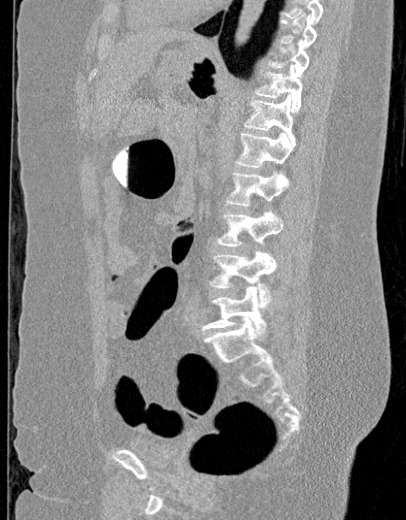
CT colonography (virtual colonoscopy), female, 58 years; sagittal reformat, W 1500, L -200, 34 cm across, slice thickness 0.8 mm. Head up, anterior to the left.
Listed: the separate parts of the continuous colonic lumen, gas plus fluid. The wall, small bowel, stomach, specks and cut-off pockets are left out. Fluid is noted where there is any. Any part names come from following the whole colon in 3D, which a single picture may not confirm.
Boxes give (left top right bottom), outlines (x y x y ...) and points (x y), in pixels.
Position: prone (face down), as the fluid layers on the front side.
The plane lies 2 cm left of the midline. Colon lumen: 5 pieces.
| Part | Place | Width | Content |
| --- | --- | --- | --- |
| colon | (112 140 174 198) | 4.4 cm | 20% of it is fluid, contrast-tagged, about 860 HU, up to 16 mm deep, fluid at (112 147 130 187) |
| colon | outline (122 376 132 379 136 385 144 402 145 411 151 404 155 404 177 413 181 420 181 427 175 436 164 437 157 434 149 429 143 421 134 426 127 423 115 401 117 397 115 391) | 2.2 cm | gas |
| colon | outline (165 267 174 270 176 274 177 287 174 301 169 308 161 311 142 337 129 339 126 336 126 330 132 311 152 276) | 2.6 cm | gas |
| colon | (177 354 217 414) | 3.0 cm | gas |
| colon | (190 403 275 474) | 4.5 cm | gas |